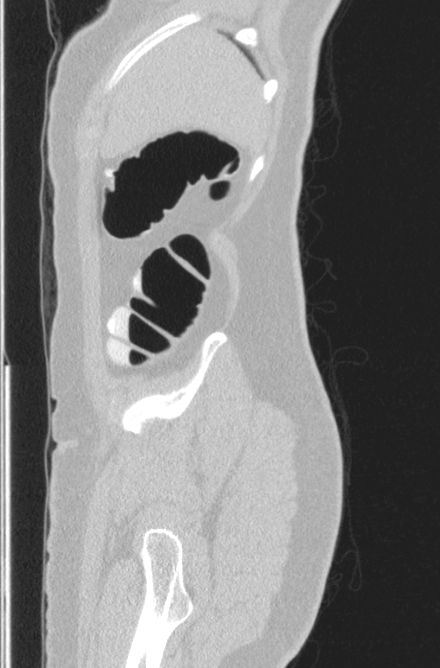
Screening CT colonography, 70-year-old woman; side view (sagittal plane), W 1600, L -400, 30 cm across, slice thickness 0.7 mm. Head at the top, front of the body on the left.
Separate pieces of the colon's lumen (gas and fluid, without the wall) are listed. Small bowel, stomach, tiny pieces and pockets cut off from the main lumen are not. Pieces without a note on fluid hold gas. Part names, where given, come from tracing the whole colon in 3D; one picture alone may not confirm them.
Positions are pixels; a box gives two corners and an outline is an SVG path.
The fluid lies against the anterior wall of the bowel, so the patient is prone.
The plane lies 12 cm right of the midline. The open lumen of the colon shows in 4 places.
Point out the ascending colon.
Ascending colon near the cecum, outline M161 248L200 281L203 290L200 293V302L195 305V315L178 335L172 334L136 310L129 313L151 327L168 343L157 351L146 349L132 341L113 344L120 348H129L131 352H138L145 357L135 363L131 361V352L128 349L122 354L120 349L112 347L106 341L107 319L117 306L124 305L133 298L156 306L143 291L135 289L132 279L137 271L143 268L148 257Z, 3.1 cm wide, 20% of it is fluid, contrast-tagged, about 260 HU, up to 20 mm deep, fluid at x1=132 y1=269 x2=143 y2=292 and x1=106 y1=301 x2=134 y2=354; outline M182 235L194 237L201 244L208 266L207 278L188 260L175 252L171 246V242L175 238Z, 1.5 cm wide; x1=211 y1=182 x2=227 y2=198, 0.9 cm wide.
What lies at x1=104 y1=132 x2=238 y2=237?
Transverse colon running into the hepatic flexure, 3.9 cm wide.